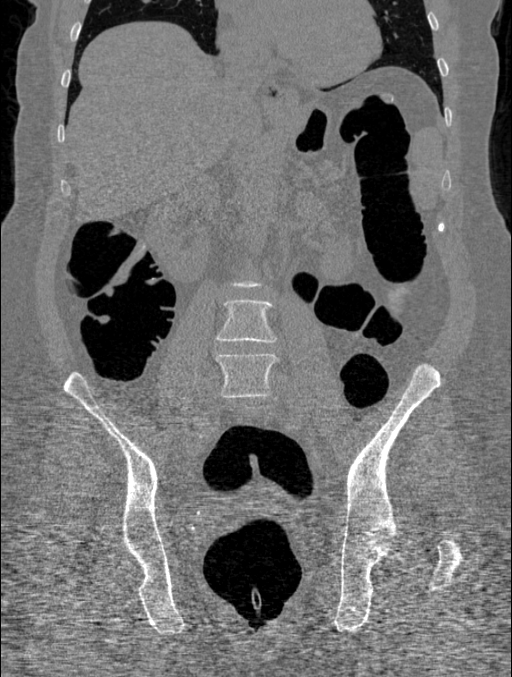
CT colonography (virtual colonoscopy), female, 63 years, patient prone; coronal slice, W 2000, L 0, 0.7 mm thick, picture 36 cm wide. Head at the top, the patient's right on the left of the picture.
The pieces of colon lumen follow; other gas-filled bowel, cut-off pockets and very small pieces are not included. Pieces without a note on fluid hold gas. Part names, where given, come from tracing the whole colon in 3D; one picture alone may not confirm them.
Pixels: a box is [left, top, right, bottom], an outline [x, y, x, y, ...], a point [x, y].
Colon lumen: 9 pieces.
| Part | Side | Place | Width | Content |
| --- | --- | --- | --- | --- |
| right colic (hepatic) flexure | on the patient's right | outline [99, 221, 112, 226, 107, 237, 125, 234, 133, 238, 135, 243, 106, 283, 91, 295, 81, 296, 76, 286, 81, 282, 72, 275, 69, 267, 73, 240, 86, 223, 88, 225] | 3.4 cm | gas |
| ascending colon near the right colic (hepatic) flexure | on the patient's right | outline [147, 252, 153, 261, 148, 267, 157, 266, 155, 272, 161, 275, 147, 278, 144, 283, 153, 286, 164, 280, 174, 290, 174, 304, 159, 306, 161, 311, 173, 312, 172, 318, 165, 319, 171, 322, 170, 327, 164, 337, 156, 335, 157, 341, 149, 340, 154, 349, 136, 377, 103, 377, 95, 368, 96, 358, 84, 343, 81, 323, 89, 316, 106, 324, 111, 316, 92, 312, 88, 302, 102, 294, 111, 297, 114, 287, 126, 283] | 3.8 cm | gas |
| rectum | across the midline | outline [259, 519, 280, 526, 301, 573, 295, 590, 283, 600, 279, 614, 262, 619, 264, 624, 256, 628, 249, 624, 249, 617, 239, 614, 232, 602, 211, 588, 203, 567, 216, 540] | 5.7 cm | gas-filled; some tagged residue lies along the wall |
| sigmoid colon near the rectum | across the midline | [204, 426, 311, 495] | 3.1 cm | gas |
| sigmoid colon | on the patient's left | [293, 272, 317, 302] | 1.5 cm | gas |
| sigmoid colon | on the patient's left | [315, 284, 374, 330] | 3.0 cm | gas |
| descending colon running into the left colic (splenic) flexure | on the patient's left | outline [373, 95, 394, 105, 409, 136, 403, 155, 405, 169, 387, 175, 406, 175, 413, 210, 422, 223, 419, 234, 424, 236, 425, 254, 419, 271, 402, 281, 382, 275, 366, 242, 361, 180, 367, 177, 357, 171, 355, 147, 368, 132, 362, 129, 358, 135, 354, 133, 350, 142, 340, 133, 348, 113, 361, 108] | 4.0 cm | gas |
| junction of the sigmoid and descending colon | on the patient's left | [340, 354, 387, 407] | 3.0 cm | gas |
| sigmoid colon | on the patient's left | outline [381, 306, 384, 307, 389, 317, 394, 322, 397, 322, 401, 327, 400, 334, 391, 343, 383, 345, 379, 343, 376, 337, 367, 337, 363, 334, 363, 331, 373, 315] | 1.7 cm | gas |